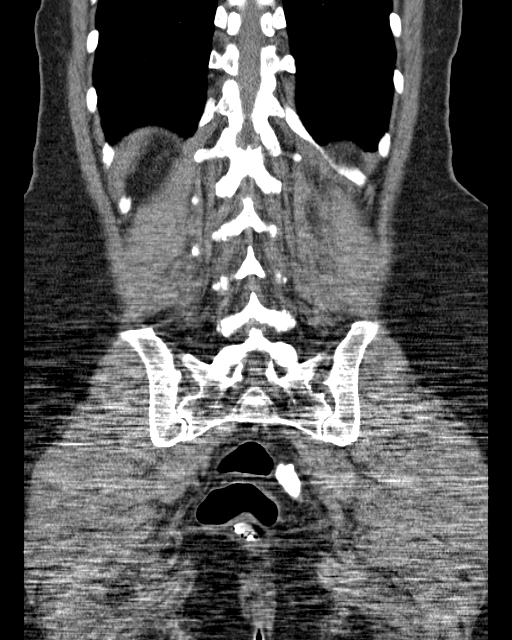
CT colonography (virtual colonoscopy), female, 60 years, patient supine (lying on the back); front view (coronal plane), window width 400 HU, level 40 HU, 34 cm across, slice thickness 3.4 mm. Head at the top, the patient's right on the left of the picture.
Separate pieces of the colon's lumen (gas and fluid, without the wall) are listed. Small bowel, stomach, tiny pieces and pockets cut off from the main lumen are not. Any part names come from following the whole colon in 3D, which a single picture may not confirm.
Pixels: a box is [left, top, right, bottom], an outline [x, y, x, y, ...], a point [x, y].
Colon lumen: 3 pieces.
| Part | Side | Place | Width | Content |
| --- | --- | --- | --- | --- |
| rectum | near the midline | outline [233, 484, 245, 484, 246, 486, 248, 484, 255, 488, 272, 503, 275, 508, 274, 519, 266, 523, 250, 508, 243, 508, 221, 521, 203, 521, 198, 518, 200, 506, 213, 492, 229, 488] | 2.0 cm | gas only |
| upper rectum or lowest sigmoid colon | near the midline | outline [247, 443, 257, 444, 258, 448, 264, 451, 270, 462, 270, 467, 267, 472, 256, 472, 260, 469, 259, 468, 248, 470, 223, 470, 222, 465, 227, 458] | 1.7 cm | gas-filled; some tagged residue lies along the wall |
| sigmoid colon | near the midline | outline [286, 465, 291, 465, 293, 473, 299, 482, 299, 487, 296, 492, 291, 492, 289, 488, 285, 487, 280, 482, 277, 476, 278, 470, 282, 467, 285, 467] | 1.1 cm | filled with fluid, contrast-tagged, about 1240 HU |